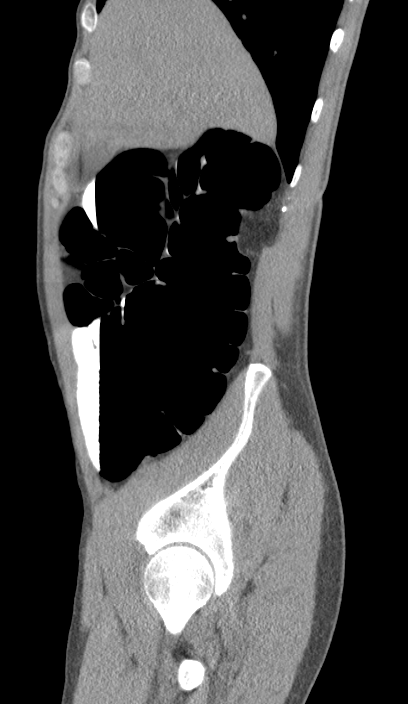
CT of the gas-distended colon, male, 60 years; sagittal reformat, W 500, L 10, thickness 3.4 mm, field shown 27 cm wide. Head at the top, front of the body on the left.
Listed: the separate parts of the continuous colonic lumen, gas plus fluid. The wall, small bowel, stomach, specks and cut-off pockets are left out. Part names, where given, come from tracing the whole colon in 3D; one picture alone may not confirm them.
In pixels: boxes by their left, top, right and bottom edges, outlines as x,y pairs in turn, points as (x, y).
Position: prone (lying on the front), as the fluid layers on the anterior side.
The plane lies 8 cm right of the midline. The open lumen of the colon shows in 3 places.
| Part | Place | Width | Content |
| --- | --- | --- | --- |
| stretch from the ascending colon to the cecum | outline (216,130,263,145,278,169,269,196,256,207,237,205,235,232,223,236,248,262,246,272,229,272,248,286,244,308,231,309,245,317,244,333,239,343,226,342,236,350,226,371,209,368,223,376,223,391,209,411,195,409,202,418,196,427,184,431,160,408,178,441,143,453,122,477,109,478,96,470,82,428,73,334,117,309,122,328,127,323,122,301,135,288,148,282,169,285,156,268,175,257,169,249,172,226,183,223,186,201,210,191,201,185,210,165,207,150,197,156,195,185,187,192,179,160) | 6.6 cm | 10% of it is fluid, tagged (710 HU), up to 22 mm deep, fluid at (l=73, t=320, r=105, b=471) |
| transverse colon | (l=83, t=150, r=165, b=263) | 4.1 cm | 10% of it is fluid, tagged (1090 HU), up to 11 mm deep, fluid at (l=83, t=179, r=99, b=228) |
| right colic (hepatic) flexure | (l=170, t=174, r=180, b=206) | 0.6 cm | gas only |